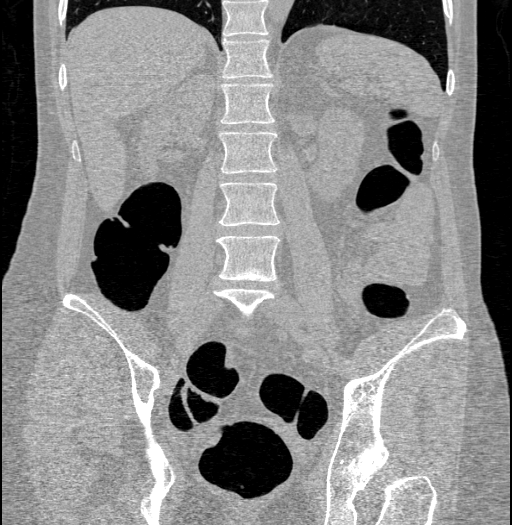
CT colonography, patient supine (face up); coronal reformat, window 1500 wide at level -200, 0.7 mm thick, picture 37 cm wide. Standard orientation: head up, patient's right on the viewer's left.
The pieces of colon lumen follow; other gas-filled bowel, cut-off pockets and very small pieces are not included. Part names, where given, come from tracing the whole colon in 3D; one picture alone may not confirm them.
Positions are pixels; a box gives two corners and an outline is an SVG path.
The open lumen of the colon shows in 7 places.
1. Right colic (hepatic) flexure running into the ascending colon, on the patient's right: x1=91 y1=183 x2=180 y2=310; 4.7 cm wide; filled with gas.
2. Sigmoid colon, on the patient's right: x1=187 y1=342 x2=238 y2=396; 2.6 cm wide; gas only.
3. Rectum near the sigmoid colon, near the midline: x1=199 y1=422 x2=292 y2=497; 5.1 cm wide; no fluid.
4. Sigmoid colon, on the patient's left: outline M274 374L293 378L302 385L300 404L309 391L317 393L324 400L326 419L319 428H316L312 437L304 438L298 431L300 413L298 408L291 421H285L282 416L267 408L262 401L261 385L265 378Z; 2.8 cm wide; filled with gas.
5. Descending colon, on the patient's left: x1=356 y1=166 x2=408 y2=210; 2.6 cm wide; gas-filled, no fluid.
6. Sigmoid-descending junction, on the patient's left: x1=363 y1=284 x2=407 y2=316; 2.3 cm wide; gas only.
7. Descending colon, on the patient's left: x1=388 y1=121 x2=422 y2=173; 2.3 cm wide; gas-filled, no fluid.